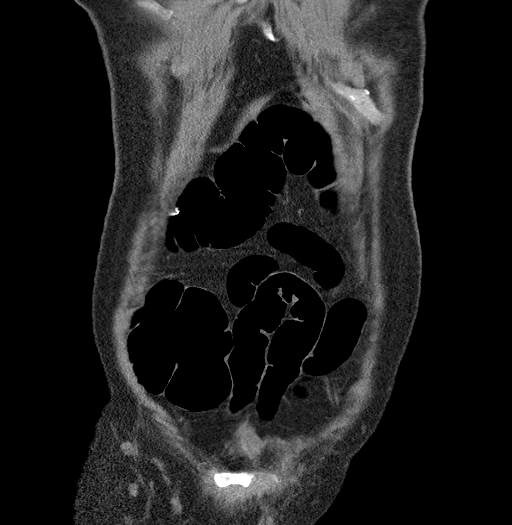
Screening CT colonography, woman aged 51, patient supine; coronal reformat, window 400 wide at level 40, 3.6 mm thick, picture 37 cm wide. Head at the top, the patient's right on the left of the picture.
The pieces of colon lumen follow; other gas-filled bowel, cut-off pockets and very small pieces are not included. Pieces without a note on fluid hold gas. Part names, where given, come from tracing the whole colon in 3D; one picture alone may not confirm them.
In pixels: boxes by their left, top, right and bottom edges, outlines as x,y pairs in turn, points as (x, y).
2 separate pieces of colon lumen.
1. Cecum, on the patient's right: (l=131, t=282, r=230, b=409); 4.1 cm wide.
2. Transverse colon, across the midline: outline (274,109,307,116,324,136,328,180,320,183,314,176,318,155,306,171,292,171,284,157,290,138,282,135,280,152,267,149,280,159,284,175,276,192,264,188,273,198,264,203,269,210,261,225,222,247,209,237,201,243,192,230,195,245,182,246,174,218,184,208,183,198,196,181,206,180,216,199,225,200,226,189,216,177,219,160,237,144,246,149,245,132); 3.6 cm wide.